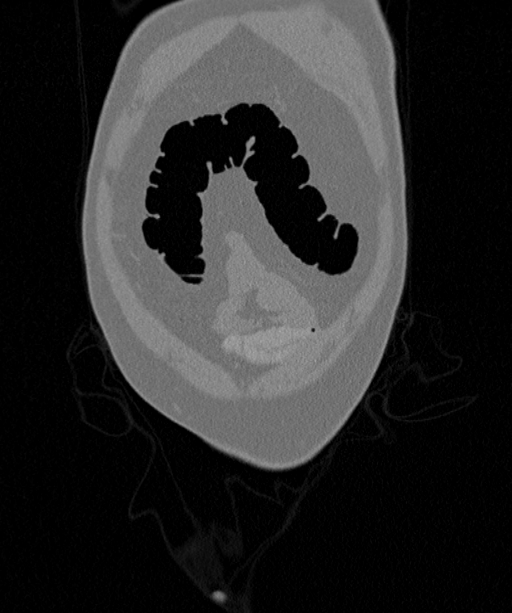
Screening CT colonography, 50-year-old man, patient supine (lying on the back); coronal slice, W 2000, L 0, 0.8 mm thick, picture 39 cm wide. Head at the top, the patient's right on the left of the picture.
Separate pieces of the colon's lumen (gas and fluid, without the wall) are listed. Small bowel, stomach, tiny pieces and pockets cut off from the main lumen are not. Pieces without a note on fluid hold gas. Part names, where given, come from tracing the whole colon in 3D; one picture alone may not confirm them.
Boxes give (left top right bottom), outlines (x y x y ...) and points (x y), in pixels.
The open lumen of the colon shows in 2 places.
Transverse colon, across the midline, at outline (240 104 264 105 278 128 293 135 297 146 290 157 302 156 308 168 297 188 312 186 320 194 325 209 316 220 332 215 337 222 332 238 338 238 342 224 355 230 356 250 345 271 329 273 318 262 303 262 279 237 255 191 258 181 244 168 255 153 253 134 239 166 231 155 230 166 224 163 218 172 205 161 206 187 195 193 202 250 194 256 203 261 203 271 178 273 164 251 147 243 144 221 161 217 147 209 147 189 159 187 150 176 162 172 156 163 166 154 161 144 167 131 215 114 227 125 225 114): 3.7 cm wide. Transverse colon, on the patient's right, at (182 277 200 283): 0.4 cm wide.